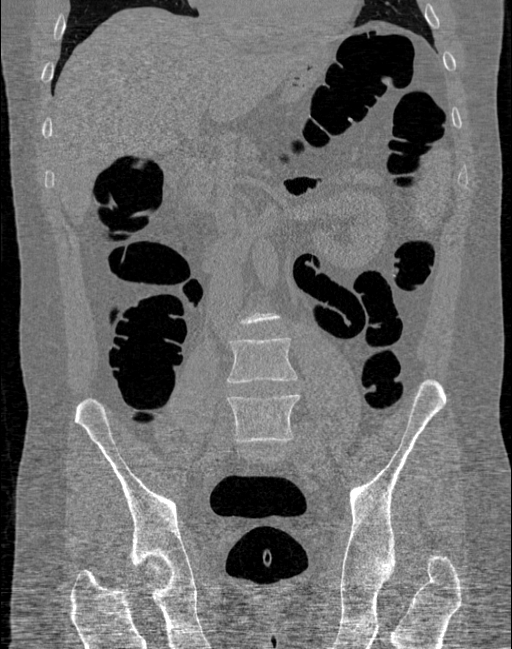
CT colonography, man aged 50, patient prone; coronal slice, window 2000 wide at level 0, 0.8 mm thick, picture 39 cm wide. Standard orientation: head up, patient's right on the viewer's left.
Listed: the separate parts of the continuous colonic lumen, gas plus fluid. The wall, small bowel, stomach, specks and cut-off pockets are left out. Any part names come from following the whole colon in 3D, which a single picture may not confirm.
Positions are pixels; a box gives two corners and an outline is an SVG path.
12 separate pieces of colon lumen.
1. Colonic loop, on the patient's right: x1=94 y1=157 x2=162 y2=231; 3.2 cm wide; filled with gas.
2. Colonic loop, on the patient's right: x1=109 y1=241 x2=189 y2=283; 3.1 cm wide; no fluid.
3. Colonic loop, on the patient's right: x1=110 y1=295 x2=186 y2=408; 4.2 cm wide; filled with gas.
4. Colonic loop, on the patient's right: x1=134 y1=413 x2=151 y2=420; 0.6 cm wide; no fluid.
5. Colonic loop, across the midline: x1=210 y1=476 x2=305 y2=517; 3.1 cm wide; no fluid.
6. Rectum, near the midline: x1=226 y1=527 x2=307 y2=583; 4.2 cm wide; filled with gas.
7. Colonic loop, on the patient's left: outline M309 119L315 125L318 126V128L324 132L328 137L327 141L324 144L316 146L311 144L305 138L303 131Z; 1.3 cm wide; no fluid.
8. Colonic loop, on the patient's left: outline M370 32L375 36L398 35L410 41V80L398 87L391 76L382 75L380 81L385 90L379 96L373 95L375 101L371 105H363L367 109L365 115L360 120L348 116L350 124L342 132L332 134L311 115L312 99L318 87L330 88L325 80L329 67L344 66L337 60L340 45L351 36L365 33L369 39Z; 3.4 cm wide; gas-filled, no fluid.
9. Colonic loop, on the patient's left: x1=362 y1=351 x2=401 y2=408; 2.2 cm wide; gas only.
10. Colonic loop, on the patient's left: outline M415 92L428 95L443 112L444 120L440 124L443 132L440 137L424 144L429 146L428 149L418 156L415 169L392 173L387 165L389 157L392 154L402 156L404 153L391 149L389 142L409 141L393 134L395 109L405 95Z; 3.5 cm wide; no fluid.
11. Colonic loop, on the patient's left: x1=394 y1=242 x2=433 y2=290; 2.2 cm wide; no fluid.
12. Colonic loop, on the patient's left: x1=397 y1=177 x2=410 y2=185; 0.6 cm wide; filled with gas.